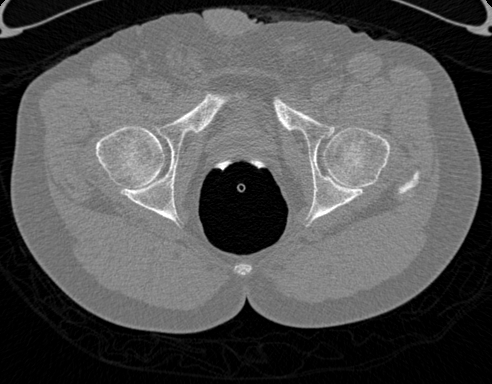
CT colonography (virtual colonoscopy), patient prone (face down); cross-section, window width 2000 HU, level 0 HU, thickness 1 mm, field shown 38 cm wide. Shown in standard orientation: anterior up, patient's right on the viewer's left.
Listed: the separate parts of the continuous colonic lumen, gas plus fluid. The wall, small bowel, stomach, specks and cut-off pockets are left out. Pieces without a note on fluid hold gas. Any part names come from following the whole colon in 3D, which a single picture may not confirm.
Boxes give (left top right bottom), outlines (x y x y ...) and points (x y), in pixels.
Height: about 15 cm below the top of the iliac crests. The open lumen of the colon shows in one place.
1. Rectum, across the midline: (199 162 287 253); 6.5 cm wide; under 5% fluid, contrast-tagged, about 920 HU, up to 6 mm deep, fluid at (214 162 229 169).